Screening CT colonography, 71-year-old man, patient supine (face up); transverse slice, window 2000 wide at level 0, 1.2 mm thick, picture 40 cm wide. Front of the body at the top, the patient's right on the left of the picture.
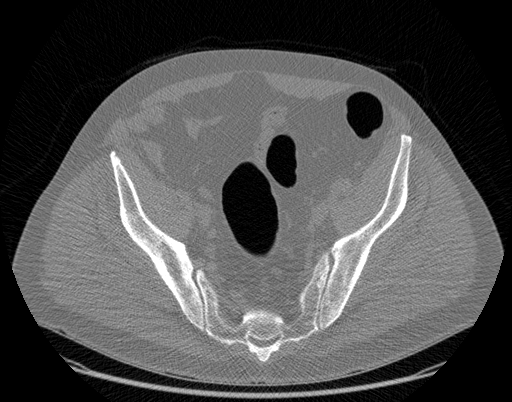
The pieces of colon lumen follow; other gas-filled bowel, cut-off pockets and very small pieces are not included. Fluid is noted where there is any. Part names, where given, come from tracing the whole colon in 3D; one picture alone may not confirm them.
Pixels: a box is [left, top, right, bottom], an outline [x, y, x, y, ...], a point [x, y].
Height: about 10 cm below the top of the iliac crests. The open lumen of the colon shows in 3 places.
Rectosigmoid region, near the midline, at [222, 163, 277, 253]: 4.0 cm wide. Sigmoid colon, near the midline, at [267, 135, 295, 186]: 2.2 cm wide. Sigmoid colon near the descending colon, on the patient's left, at [347, 92, 382, 137]: 2.7 cm wide.